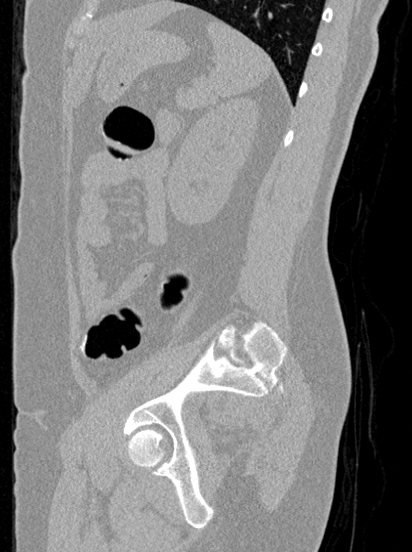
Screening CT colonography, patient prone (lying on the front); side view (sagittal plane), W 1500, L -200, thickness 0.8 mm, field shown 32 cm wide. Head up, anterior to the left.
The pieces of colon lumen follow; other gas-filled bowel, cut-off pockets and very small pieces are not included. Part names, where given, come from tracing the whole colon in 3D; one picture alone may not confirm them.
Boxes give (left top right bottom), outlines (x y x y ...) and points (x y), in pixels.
The plane lies 5 cm left of the midline. 3 separate pieces of colon lumen.
1. Sigmoid-descending junction: outline (123 309 131 311 139 321 139 324 134 324 139 335 138 343 128 349 122 343 119 348 121 354 118 356 110 357 104 351 96 357 83 355 81 345 83 340 88 337 90 329 99 326 108 315 115 315 118 320 124 321 126 317 121 312); 2.3 cm wide; fluid fills about 5%, contrast-tagged, about 330 HU, up to 5 mm deep, fluid at (81 339 87 356).
2. Transverse colon: (104 107 153 149); 2.7 cm wide; gas-filled, no fluid.
3. Descending colon near the sigmoid colon: outline (179 275 180 277 185 279 185 287 179 290 181 295 180 299 176 303 171 303 169 305 163 304 162 299 165 291 164 285 168 284 171 279 178 277); 1.3 cm wide; filled with gas.